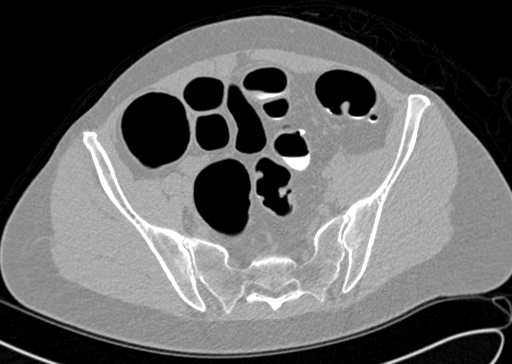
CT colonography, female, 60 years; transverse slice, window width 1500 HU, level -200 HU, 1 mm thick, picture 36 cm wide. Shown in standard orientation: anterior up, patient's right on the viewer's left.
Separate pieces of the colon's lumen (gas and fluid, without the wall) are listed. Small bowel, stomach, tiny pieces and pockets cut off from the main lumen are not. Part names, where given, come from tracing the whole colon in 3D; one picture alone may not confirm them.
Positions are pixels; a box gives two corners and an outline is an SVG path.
Patient supine: fluid settles along the posterior wall.
Level: about 7 cm below the top of the iliac crests. Colon lumen: 7 pieces.
1. Cecum, on the patient's right: x1=122 y1=93 x2=189 y2=167; 4.6 cm wide; filled with gas.
2. Sigmoid colon near the rectum, on the patient's right: x1=194 y1=159 x2=249 y2=233; 3.8 cm wide; no fluid.
3. Sigmoid colon, near the midline: x1=244 y1=68 x2=285 y2=91; 1.7 cm wide; gas, with bright residue at its wall.
4. Sigmoid colon, near the midline: outline M263 158L283 167L289 173L286 184L277 188L280 198L286 195L289 209L284 214H278L265 205L263 202L265 197L257 192V181L264 176V173L259 169L257 170L256 166Z; 1.6 cm wide; gas only.
5. Sigmoid colon, near the midline: x1=264 y1=99 x2=287 y2=116; 1.1 cm wide; no fluid.
6. Sigmoid colon, near the midline: x1=275 y1=132 x2=309 y2=169; 1.9 cm wide; about 35% fluid, tagged (840 HU), up to 12 mm deep, fluid at x1=282 y1=153 x2=309 y2=169.
7. Sigmoid colon, on the patient's left: x1=316 y1=70 x2=374 y2=115; 2.4 cm wide; gas, with bright residue at its wall.
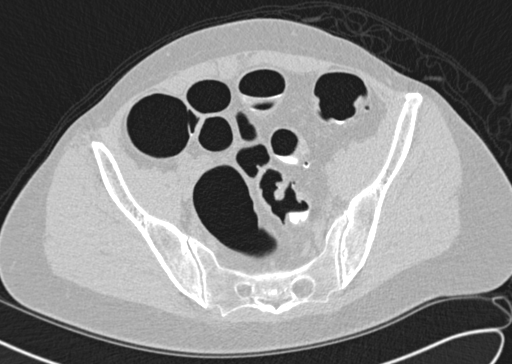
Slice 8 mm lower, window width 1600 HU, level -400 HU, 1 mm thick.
The open lumen of the colon shows in 6 places.
1. Cecum, on the patient's right: x1=127 y1=94 x2=197 y2=156; 4.1 cm wide; gas only.
2. Upper rectum or lowest sigmoid colon, near the midline: outline M221 166L231 167L239 174L252 202L257 228L273 240L272 247L261 254H251L223 243L205 226L196 210L193 198L196 184L205 173Z; 3.9 cm wide; filled with gas.
3. Sigmoid colon, near the midline: x1=239 y1=70 x2=284 y2=96; 1.9 cm wide; no fluid.
4. Sigmoid colon, near the midline: outline M268 170L277 172L281 179L274 182L276 187L272 192L274 200L281 201L285 197V192L290 185L295 200L299 204L303 201L307 206V215L303 220L296 222L292 221L287 211L284 213L282 220L273 212L272 206L263 196V189L260 185L263 176Z; 1.3 cm wide; about 15% fluid, contrast-tagged, about 730 HU, up to 10 mm deep, fluid at x1=288 y1=209 x2=307 y2=222.
5. Sigmoid colon, near the midline: x1=271 y1=129 x2=296 y2=162; 1.7 cm wide; fluid fills about 20%, tagged bright, near 680 HU, up to 8 mm deep, fluid at x1=276 y1=152 x2=296 y2=162.
6. Sigmoid colon, on the patient's left: x1=315 y1=73 x2=365 y2=123; 2.6 cm wide; almost all gas.
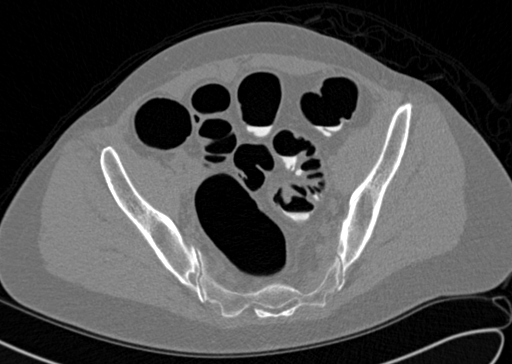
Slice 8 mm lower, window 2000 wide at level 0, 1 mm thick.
The open lumen of the colon shows in 7 places.
1. Cecum, on the patient's right: x1=135 y1=98 x2=190 y2=148; 3.5 cm wide; gas-filled, no fluid.
2. Upper rectum or lowest sigmoid colon, near the midline: outline M221 174L234 179L281 232L285 256L278 270L267 274L242 270L203 228L195 205L196 193L205 180Z; 4.0 cm wide; filled with gas.
3. Sigmoid colon, near the midline: x1=238 y1=73 x2=280 y2=136; 2.9 cm wide; 10% of it is fluid, tagged bright, near 820 HU, up to 11 mm deep, fluid at x1=246 y1=122 x2=271 y2=136.
4. Sigmoid colon, near the midline: outline M281 131H288L297 140L302 138L304 141H308L314 148L313 152L309 155H307L308 150L306 148L298 151L296 153V160L292 168L286 166L280 157V154L274 147V138Z; 1.6 cm wide; 20% of it is fluid, contrast-tagged, about 780 HU, up to 11 mm deep, fluid at x1=280 y1=154 x2=296 y2=168.
5. Sigmoid colon, near the midline: outline M279 190V196L285 205L290 203L293 197L303 198L312 205L308 217L305 219H294L286 215L280 203L274 200V197Z; 1.5 cm wide; about 35% fluid, tagged bright, near 650 HU, up to 8 mm deep, fluid at x1=284 y1=209 x2=310 y2=219.
6. Sigmoid colon, on the patient's left: x1=301 y1=78 x2=356 y2=135; 2.5 cm wide; about 10% fluid, contrast-tagged, about 660 HU, up to 9 mm deep, fluid at x1=313 y1=123 x2=342 y2=135.
7. Sigmoid colon, on the patient's left: x1=301 y1=159 x2=319 y2=169; 0.7 cm wide; gas-filled, no fluid.